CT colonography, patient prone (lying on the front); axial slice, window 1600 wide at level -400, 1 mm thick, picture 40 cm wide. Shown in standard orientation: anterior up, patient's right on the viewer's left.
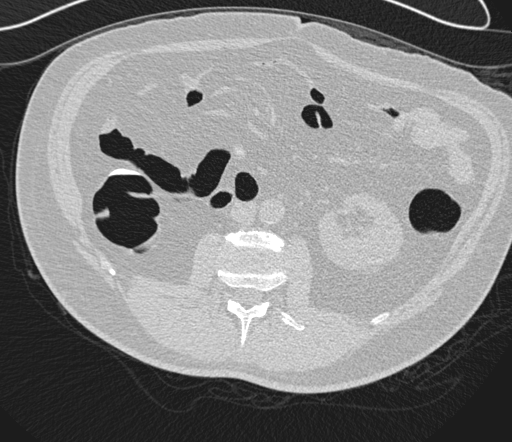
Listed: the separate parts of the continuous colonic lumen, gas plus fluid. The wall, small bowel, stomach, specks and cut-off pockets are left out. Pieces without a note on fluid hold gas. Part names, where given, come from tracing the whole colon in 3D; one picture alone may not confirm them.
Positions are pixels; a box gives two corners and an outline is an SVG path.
Level: about 8 cm above the iliac crests. The open lumen of the colon shows in 2 places.
Ascending colon, on the patient's right, at x1=93 y1=175 x2=158 y2=247: 3.4 cm wide, gas, with bright residue at its wall. Descending colon, on the patient's left, at x1=409 y1=189 x2=459 y2=231: 3.1 cm wide.